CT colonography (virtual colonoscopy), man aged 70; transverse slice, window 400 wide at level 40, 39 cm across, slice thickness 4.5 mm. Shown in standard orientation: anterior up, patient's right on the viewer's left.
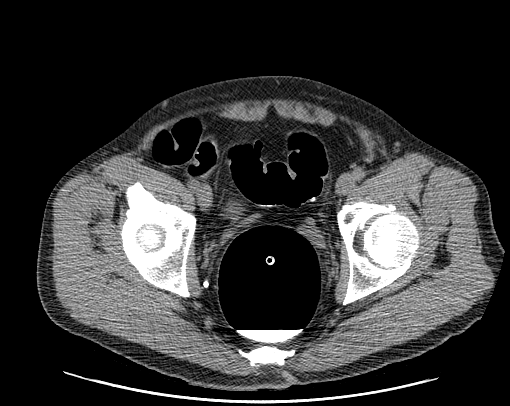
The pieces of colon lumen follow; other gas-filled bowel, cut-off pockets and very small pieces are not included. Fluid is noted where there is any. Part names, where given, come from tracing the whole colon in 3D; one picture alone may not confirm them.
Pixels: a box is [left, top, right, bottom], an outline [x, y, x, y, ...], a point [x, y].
Position: supine (lying on the back), as the fluid layers on the back side.
Height: about 14 cm below the iliac crests. The open lumen of the colon shows in 2 places.
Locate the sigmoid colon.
Near the midline, outline [298, 135, 311, 137, 323, 150, 326, 171, 318, 176, 321, 180, 318, 193, 308, 196, 297, 206, 284, 202, 261, 203, 245, 195, 234, 177, 233, 152, 247, 148, 255, 151, 259, 142, 257, 160, 261, 163, 261, 172, 266, 175, 268, 165, 281, 164, 294, 181, 298, 174, 290, 164, 290, 156, 298, 156, 302, 150, 299, 146, 293, 147, 291, 142], 2.4 cm wide.
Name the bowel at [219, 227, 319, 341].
Rectum, 7.7 cm wide, 5% of it is fluid, tagged (980 HU), up to 12 mm deep, fluid at [237, 327, 301, 341].